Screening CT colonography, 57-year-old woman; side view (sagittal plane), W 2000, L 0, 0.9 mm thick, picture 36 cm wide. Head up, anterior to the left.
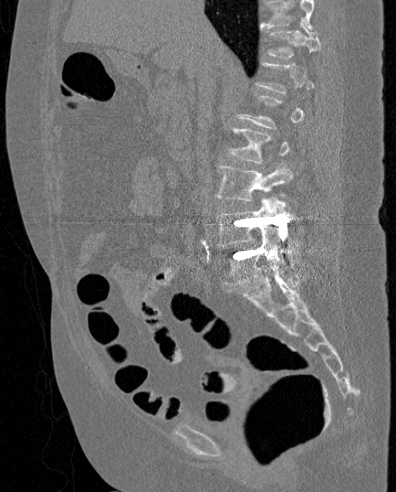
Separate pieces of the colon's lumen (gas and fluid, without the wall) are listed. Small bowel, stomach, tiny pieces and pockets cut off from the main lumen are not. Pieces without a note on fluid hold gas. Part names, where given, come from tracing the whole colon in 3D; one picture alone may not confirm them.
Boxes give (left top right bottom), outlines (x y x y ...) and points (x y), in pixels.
The fluid lies against the posterior wall of the bowel, so the patient is supine (face up).
The plane lies 2 cm right of the midline. Colon lumen: 5 pieces.
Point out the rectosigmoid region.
(247 336 307 370), 2.9 cm wide, gas-filled; some tagged residue lies along the wall.
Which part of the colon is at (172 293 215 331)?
Sigmoid colon, 2.1 cm wide.
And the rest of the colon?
Transverse colon, outline (83 52 96 57 111 79 114 89 109 98 101 100 87 95 85 92 83 94 77 92 67 85 61 76 52 75 61 74 63 69 50 67 63 68 69 56), 3.5 cm wide, a trace of fluid.
Sigmoid colon, outline (218 319 224 322 229 333 227 343 221 348 216 348 204 338 204 335 211 330), 1.9 cm wide.
Rectum, (245 375 331 463), 5.8 cm wide, fluid fills about 5%, tagged bright, near 420 HU, up to 11 mm deep, fluid at (320 382 331 429).